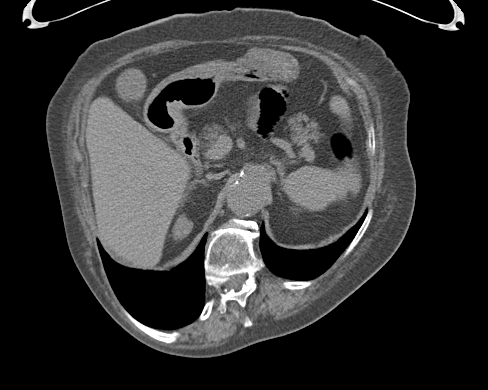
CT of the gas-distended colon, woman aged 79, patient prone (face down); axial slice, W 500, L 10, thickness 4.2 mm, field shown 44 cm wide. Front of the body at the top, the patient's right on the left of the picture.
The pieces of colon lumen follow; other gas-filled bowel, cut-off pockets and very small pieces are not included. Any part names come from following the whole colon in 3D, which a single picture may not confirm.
Pixels: a box is [left, top, right, bottom], an outline [x, y, x, y, ...], a point [x, y].
Height: about 12 cm above the top of the iliac crests. One piece of colon lumen.
Splenic flexure, on the patient's left, at [336, 139, 344, 154]: 0.7 cm wide, no fluid.